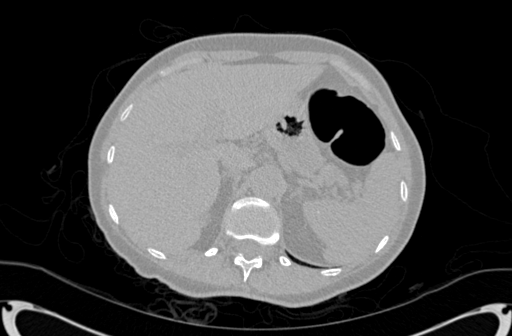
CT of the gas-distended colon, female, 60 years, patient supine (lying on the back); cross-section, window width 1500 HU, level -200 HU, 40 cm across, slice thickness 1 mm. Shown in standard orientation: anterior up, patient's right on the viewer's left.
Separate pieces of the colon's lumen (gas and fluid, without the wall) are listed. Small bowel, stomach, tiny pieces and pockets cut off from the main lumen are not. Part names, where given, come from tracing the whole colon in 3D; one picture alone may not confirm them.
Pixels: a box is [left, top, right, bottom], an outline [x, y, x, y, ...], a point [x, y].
Level: about 13 cm above the iliac crests. One piece of colon lumen.
1. Left colic (splenic) flexure, on the patient's left: [309, 89, 384, 164]; 3.2 cm wide; gas-filled, no fluid.